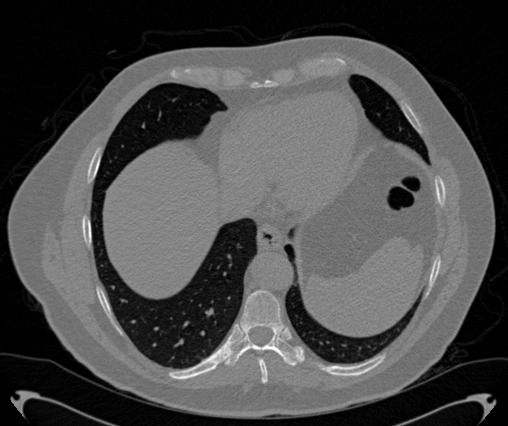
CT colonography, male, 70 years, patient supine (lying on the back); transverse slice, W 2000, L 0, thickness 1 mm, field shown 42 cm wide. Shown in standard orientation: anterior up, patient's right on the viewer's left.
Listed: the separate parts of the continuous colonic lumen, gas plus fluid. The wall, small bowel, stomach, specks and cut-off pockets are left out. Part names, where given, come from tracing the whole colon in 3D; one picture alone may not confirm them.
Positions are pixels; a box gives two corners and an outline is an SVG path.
The slice lies about 21 cm above the iliac crests. The open lumen of the colon shows in 2 places.
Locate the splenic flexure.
On the patient's left, x1=388 y1=187 x2=413 y2=209, 1.5 cm wide, gas only; on the patient's left, x1=403 y1=178 x2=419 y2=190, 0.9 cm wide, no fluid.